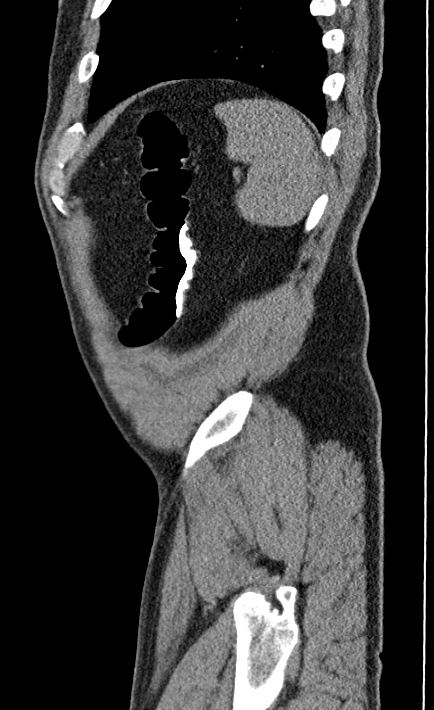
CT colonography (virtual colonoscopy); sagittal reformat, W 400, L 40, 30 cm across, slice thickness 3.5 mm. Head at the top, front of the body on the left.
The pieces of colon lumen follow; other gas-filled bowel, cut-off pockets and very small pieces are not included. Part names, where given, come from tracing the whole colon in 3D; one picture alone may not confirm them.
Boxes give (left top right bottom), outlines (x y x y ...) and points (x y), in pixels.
Patient supine: fluid settles along the posterior wall.
The plane lies 12 cm left of the midline. Colon lumen: one piece.
| Part | Place | Width | Content |
| --- | --- | --- | --- |
| colon | outline (153 113 163 116 174 127 187 151 178 159 177 169 188 174 189 182 178 197 187 203 181 220 186 223 184 236 195 257 191 277 181 291 177 318 151 339 128 341 123 333 136 312 145 307 144 298 161 294 162 290 152 285 150 279 164 265 155 264 151 256 160 249 154 246 159 233 170 229 152 219 148 209 156 199 146 196 142 189 144 176 162 170 158 165 144 164 147 134 140 133 139 127) | 2.6 cm | about 10% fluid, tagged (830 HU), fluid at outline (183 223 186 224 184 236 190 241 189 249 194 251 195 257 191 266 191 277 185 281 186 287 181 291 179 315 177 318 175 318 175 292 177 283 184 272 186 265 184 258 178 249 178 233) |